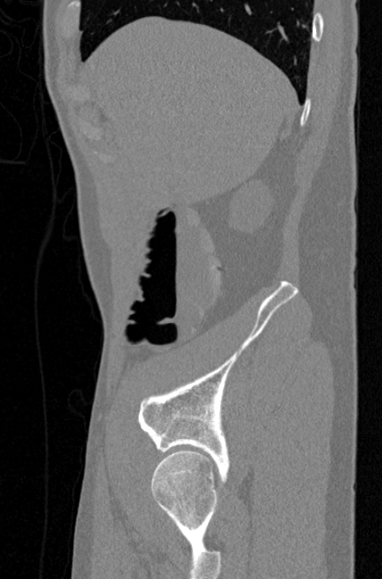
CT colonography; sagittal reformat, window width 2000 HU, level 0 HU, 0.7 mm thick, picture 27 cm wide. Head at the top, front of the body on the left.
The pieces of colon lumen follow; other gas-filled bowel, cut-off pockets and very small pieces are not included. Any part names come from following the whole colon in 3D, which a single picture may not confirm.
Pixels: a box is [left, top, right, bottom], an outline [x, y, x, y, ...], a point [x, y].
The fluid lies against the posterior wall of the bowel, so the patient is supine (face up).
The plane lies 10 cm right of the midline. Colon lumen: one piece.
1. Stretch from the ascending colon to the cecum: [127, 207, 222, 345]; 4.8 cm wide; fluid fills about 55%, not tagged, about 40 HU, up to 44 mm deep, fluid at [160, 207, 222, 345].